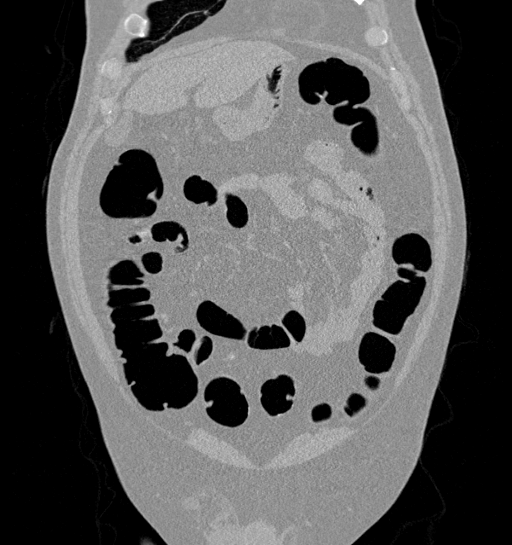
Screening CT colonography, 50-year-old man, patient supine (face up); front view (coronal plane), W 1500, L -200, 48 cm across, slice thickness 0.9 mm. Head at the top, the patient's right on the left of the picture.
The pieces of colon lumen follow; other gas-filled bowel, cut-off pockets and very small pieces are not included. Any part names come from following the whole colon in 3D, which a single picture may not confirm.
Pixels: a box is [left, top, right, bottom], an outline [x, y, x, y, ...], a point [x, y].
The open lumen of the colon shows in 12 places.
1. Right colic (hepatic) flexure, on the patient's right: [100, 150, 162, 216]; 4.1 cm wide; gas-filled, no fluid.
2. Stretch from the ascending colon to the cecum, on the patient's right: outline [126, 288, 144, 288, 149, 292, 147, 299, 131, 303, 152, 306, 150, 315, 138, 319, 156, 320, 161, 334, 146, 343, 165, 343, 165, 356, 185, 357, 196, 378, 195, 395, 181, 407, 168, 407, 163, 402, 162, 409, 146, 408, 132, 390, 136, 381, 128, 384, 124, 367, 127, 359, 117, 347, 116, 324, 111, 316, 116, 307, 108, 303, 109, 292]; 4.5 cm wide; filled with gas.
3. Ascending colon, on the patient's right: [109, 260, 142, 284]; 2.1 cm wide; gas only.
4. Sigmoid colon, on the patient's right: [205, 378, 247, 426]; 3.2 cm wide; gas only.
5. Sigmoid colon, near the midline: [261, 375, 294, 414]; 2.2 cm wide; filled with gas.
6. Descending colon running into the splenic flexure, on the patient's left: outline [330, 58, 356, 67, 367, 80, 367, 98, 351, 107, 366, 109, 374, 118, 377, 141, 370, 153, 361, 150, 352, 140, 352, 130, 363, 121, 346, 124, 334, 116, 337, 107, 349, 103, 347, 99, 331, 104, 326, 100, 329, 93, 326, 89, 321, 94, 313, 92, 319, 98, 315, 103, 308, 102, 301, 95, 300, 74, 306, 67]; 3.3 cm wide; no fluid.
7. Sigmoid colon, on the patient's left: [312, 404, 330, 420]; 1.3 cm wide; no fluid.
8. Sigmoid colon, on the patient's left: outline [353, 394, 362, 397, 364, 400, 364, 404, 355, 411, 353, 410, 351, 414, 348, 414, 345, 409, 349, 408, 349, 398]; 1.3 cm wide; gas only.
9. Sigmoid-descending junction, on the patient's left: [359, 333, 394, 373]; 3.1 cm wide; gas only.
10. Sigmoid colon, on the patient's left: [366, 377, 377, 386]; 0.7 cm wide; no fluid.
11. Descending colon near the sigmoid colon, on the patient's left: outline [400, 269, 412, 271, 415, 276, 423, 277, 425, 282, 414, 309, 405, 317, 399, 331, 393, 333, 376, 326, 373, 322, 373, 314, 375, 304, 379, 300, 384, 300, 382, 295, 389, 287, 397, 281, 404, 283, 411, 281, 399, 274, 398, 270]; 3.1 cm wide; gas only.
12. Descending colon, on the patient's left: [393, 234, 430, 270]; 2.6 cm wide; no fluid.